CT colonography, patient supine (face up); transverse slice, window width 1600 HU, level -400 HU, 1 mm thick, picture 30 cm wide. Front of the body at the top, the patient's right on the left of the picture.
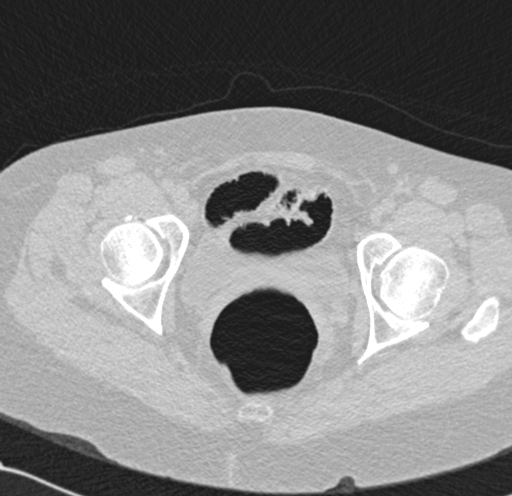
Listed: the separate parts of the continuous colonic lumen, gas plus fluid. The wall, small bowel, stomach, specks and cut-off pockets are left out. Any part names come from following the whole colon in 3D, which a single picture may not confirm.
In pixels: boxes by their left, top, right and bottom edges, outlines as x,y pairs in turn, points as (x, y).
The slice lies about 12 cm below the top of the iliac crests. The open lumen of the colon shows in one place.
Rectum, near the midline, at (l=211, t=291, r=317, b=392): 5.5 cm wide, gas only.